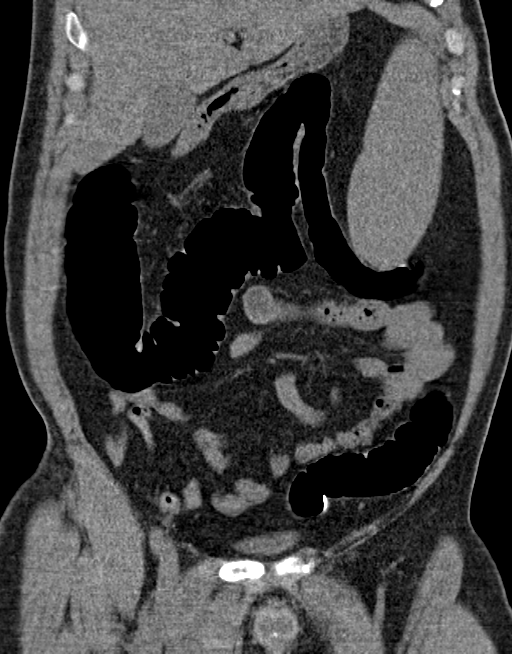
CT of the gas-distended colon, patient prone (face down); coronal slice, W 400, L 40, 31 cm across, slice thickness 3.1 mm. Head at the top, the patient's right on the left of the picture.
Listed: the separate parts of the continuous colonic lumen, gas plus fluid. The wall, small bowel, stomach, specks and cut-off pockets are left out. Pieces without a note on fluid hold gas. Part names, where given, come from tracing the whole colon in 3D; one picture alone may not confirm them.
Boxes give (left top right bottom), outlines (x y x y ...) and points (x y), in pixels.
The open lumen of the colon shows in 2 places.
| Part | Side | Place | Width | Content |
| --- | --- | --- | --- | --- |
| colonic loop | across the midline | outline (310 75 324 78 328 88 319 174 329 216 360 266 374 274 402 267 403 288 392 296 357 293 318 260 300 178 307 138 300 120 290 142 296 195 288 218 302 262 289 270 277 262 272 276 263 275 260 266 254 273 248 268 238 286 229 287 224 311 214 315 222 337 214 339 206 368 193 366 179 377 169 371 168 381 154 379 138 389 114 386 96 368 71 314 74 240 68 225 71 210 81 203 81 184 96 171 118 168 131 186 129 200 113 203 131 205 135 212 133 231 122 237 132 241 137 261 140 325 132 348 141 356 145 334 159 346 151 329 160 318 174 329 182 327 164 312 162 295 167 277 176 275 169 268 172 259 189 255 186 245 200 223 221 210 265 218 245 180 246 158 263 117 296 80) | 4.3 cm | gas |
| colonic loop | on the patient's left | outline (431 398 444 404 448 426 442 443 434 444 429 461 411 482 389 492 363 495 332 495 325 490 318 511 297 511 291 496 298 476 307 476 310 466 324 458 361 455 368 460 373 450 384 449 389 442 397 444 397 431 407 424 416 426 413 411) | 2.6 cm | gas-filled; some tagged residue lies along the wall |